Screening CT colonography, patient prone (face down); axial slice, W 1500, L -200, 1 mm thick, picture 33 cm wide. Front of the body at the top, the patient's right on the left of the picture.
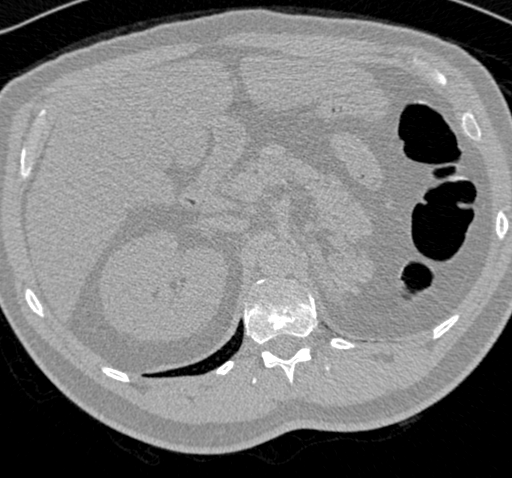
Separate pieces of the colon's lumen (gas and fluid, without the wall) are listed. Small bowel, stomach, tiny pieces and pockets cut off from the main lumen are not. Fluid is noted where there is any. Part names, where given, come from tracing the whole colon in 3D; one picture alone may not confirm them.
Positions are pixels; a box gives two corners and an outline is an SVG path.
The slice lies about 14 cm above the top of the iliac crests. Colon lumen: 4 pieces.
| Part | Side | Place | Width |
| --- | --- | --- | --- |
| left colic (splenic) flexure running into the transverse colon | on the patient's left | x1=399 y1=104 x2=460 y2=163 | 2.9 cm |
| descending colon | on the patient's left | x1=402 y1=263 x2=431 y2=289 | 1.6 cm |
| descending colon running into the left colic (splenic) flexure | on the patient's left | x1=412 y1=181 x2=475 y2=260 | 3.3 cm |
| left colic (splenic) flexure | on the patient's left | x1=434 y1=167 x2=453 y2=176 | 0.5 cm |